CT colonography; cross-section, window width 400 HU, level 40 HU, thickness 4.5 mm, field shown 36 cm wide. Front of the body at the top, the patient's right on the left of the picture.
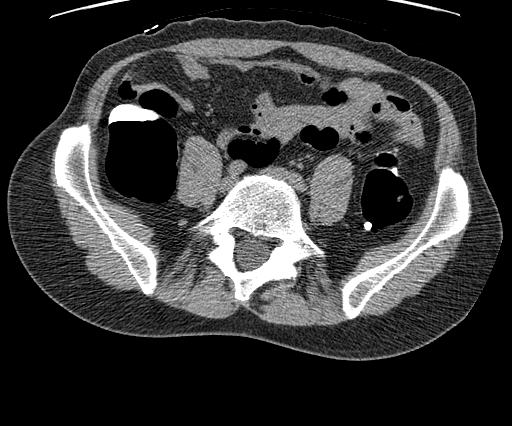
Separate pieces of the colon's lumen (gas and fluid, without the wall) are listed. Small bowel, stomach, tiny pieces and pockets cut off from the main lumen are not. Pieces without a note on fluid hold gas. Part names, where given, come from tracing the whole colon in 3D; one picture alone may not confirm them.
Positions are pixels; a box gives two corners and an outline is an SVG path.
Position: prone (lying on the front), as the fluid layers on the anterior side.
The slice lies about 3 cm below the top of the iliac crests. Colon lumen: 2 pieces.
| Part | Side | Place | Width | Content |
| --- | --- | --- | --- | --- |
| loop of colon | on the patient's right | x1=109 y1=105 x2=176 y2=201 | 4.1 cm | about 15% fluid, tagged bright, near 1220 HU, up to 14 mm deep, fluid at x1=109 y1=105 x2=155 y2=124 |
| loop of colon | on the patient's left | outline M372 171L390 173L392 178L403 183L405 189L398 191L394 198L397 206L408 197L411 200L410 207L404 216L376 227L375 231L372 228L375 223L364 215L366 206L362 203L365 186Z | 2.2 cm | gas-filled; some tagged residue lies along the wall |
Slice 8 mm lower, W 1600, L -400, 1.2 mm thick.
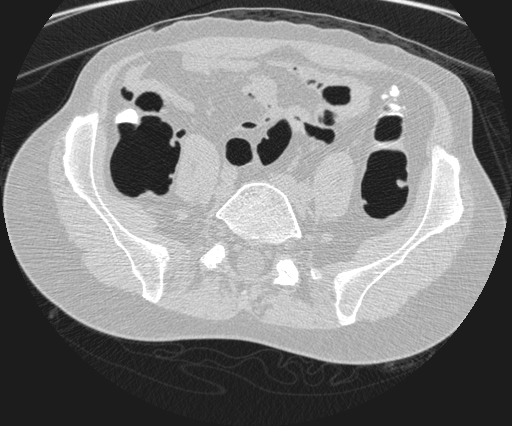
3 separate pieces of colon lumen.
| Part | Side | Place | Width | Content |
| --- | --- | --- | --- | --- |
| loop of colon | on the patient's right | x1=111 y1=109 x2=179 y2=196 | 4.1 cm | 5% of it is fluid, tagged bright, near 1260 HU, up to 12 mm deep, fluid at x1=116 y1=109 x2=137 y2=125 |
| loop of colon | on the patient's left | x1=362 y1=151 x2=407 y2=217 | 2.4 cm | gas |
| loop of colon | on the patient's left | x1=375 y1=116 x2=400 y2=140 | 1.6 cm | gas, with bright residue at its wall |
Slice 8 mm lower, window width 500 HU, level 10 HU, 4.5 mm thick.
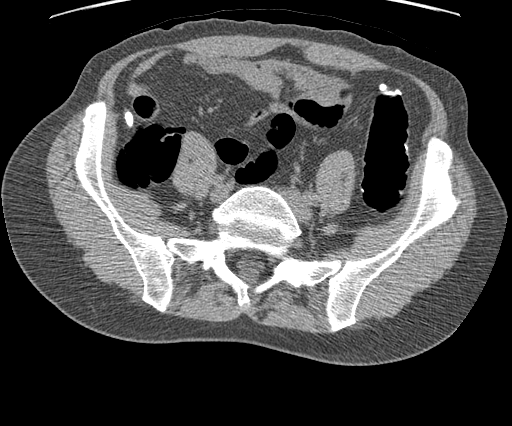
3 separate pieces of colon lumen.
| Part | Side | Place | Width | Content |
| --- | --- | --- | --- | --- |
| loop of colon | on the patient's right | x1=118 y1=152 x2=134 y2=184 | 0.7 cm | gas |
| loop of colon | on the patient's right | outline M151 127L158 128L162 133L156 139L158 143L164 144L167 138H173L176 135L179 136V145L168 175L164 179L156 181L158 177L146 163L147 183L140 184L125 147Z | 1.9 cm | gas |
| loop of colon | on the patient's left | x1=362 y1=86 x2=407 y2=207 | 2.6 cm | about 5% fluid, tagged (310 HU), up to 10 mm deep, fluid at x1=382 y1=86 x2=400 y2=99 |